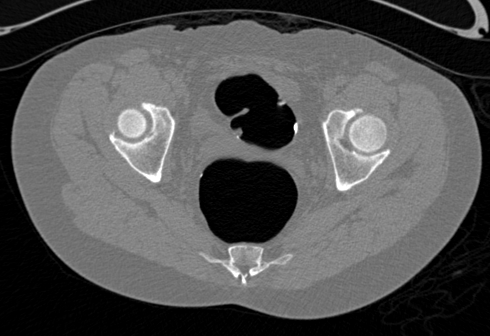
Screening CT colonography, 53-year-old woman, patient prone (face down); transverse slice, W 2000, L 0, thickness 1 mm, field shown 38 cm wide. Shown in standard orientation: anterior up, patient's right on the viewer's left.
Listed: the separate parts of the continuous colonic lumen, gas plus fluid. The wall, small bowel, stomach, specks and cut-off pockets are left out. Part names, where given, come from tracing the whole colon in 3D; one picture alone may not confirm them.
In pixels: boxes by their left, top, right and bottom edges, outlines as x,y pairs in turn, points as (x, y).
Height: about 11 cm below the iliac crests. The open lumen of the colon shows in 2 places.
1. Upper rectum or lowest sigmoid colon, across the midline: (l=199, t=159, r=296, b=242); 6.2 cm wide; gas-filled, no fluid.
2. Sigmoid colon, near the midline: outline (249,74,258,76,270,86,277,94,276,106,281,108,286,105,294,116,292,137,279,147,270,148,241,138,242,128,232,127,231,122,250,109,245,106,228,115,216,102,216,90,223,81); 3.3 cm wide; gas, with bright residue at its wall.